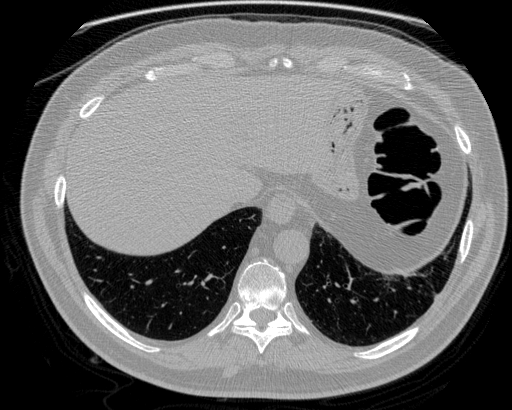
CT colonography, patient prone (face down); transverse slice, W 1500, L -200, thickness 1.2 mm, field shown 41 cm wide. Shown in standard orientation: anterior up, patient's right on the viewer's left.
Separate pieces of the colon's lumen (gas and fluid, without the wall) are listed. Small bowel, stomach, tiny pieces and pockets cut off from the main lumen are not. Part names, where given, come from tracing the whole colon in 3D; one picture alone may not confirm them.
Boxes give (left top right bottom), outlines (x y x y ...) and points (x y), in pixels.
Level: about 25 cm above the iliac crests. The open lumen of the colon shows in 3 places.
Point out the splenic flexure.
On the patient's left, outline (373 173 414 180 401 185 399 189 403 192 423 189 428 197 431 196 428 182 436 184 440 198 419 232 408 234 404 232 404 228 420 222 421 218 409 218 392 223 386 221 372 206 372 201 381 199 387 193 369 194 368 181), 2.5 cm wide, filled with gas; on the patient's left, (374 109 408 129), 1.3 cm wide, filled with gas; on the patient's left, (375 126 440 178), 3.5 cm wide, filled with gas.